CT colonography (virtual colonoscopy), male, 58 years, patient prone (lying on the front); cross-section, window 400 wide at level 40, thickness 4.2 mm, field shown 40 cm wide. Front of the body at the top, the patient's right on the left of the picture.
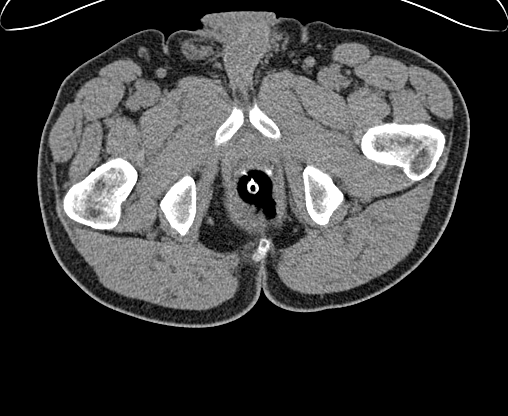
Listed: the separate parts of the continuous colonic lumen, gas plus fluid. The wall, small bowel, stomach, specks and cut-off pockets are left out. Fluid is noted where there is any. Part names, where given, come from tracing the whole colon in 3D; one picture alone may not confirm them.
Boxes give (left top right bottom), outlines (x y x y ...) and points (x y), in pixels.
Height: about 19 cm below the iliac crests. One piece of colon lumen.
1. Rectum, near the midline: outline (255 174 263 176 267 180 269 186 268 193 264 197 257 200 252 199 259 193 260 190 260 184 255 178 251 176 254 176); 0.7 cm wide; gas-filled; some tagged residue lies along the wall.